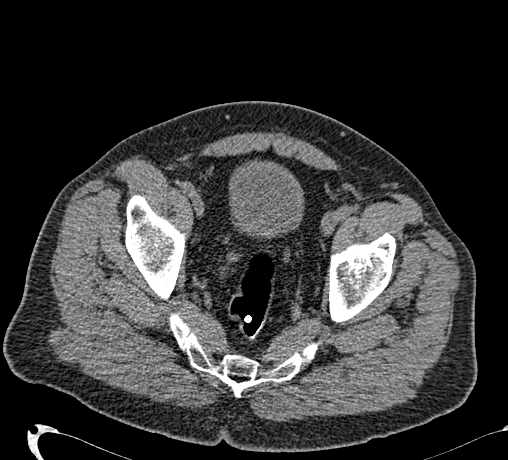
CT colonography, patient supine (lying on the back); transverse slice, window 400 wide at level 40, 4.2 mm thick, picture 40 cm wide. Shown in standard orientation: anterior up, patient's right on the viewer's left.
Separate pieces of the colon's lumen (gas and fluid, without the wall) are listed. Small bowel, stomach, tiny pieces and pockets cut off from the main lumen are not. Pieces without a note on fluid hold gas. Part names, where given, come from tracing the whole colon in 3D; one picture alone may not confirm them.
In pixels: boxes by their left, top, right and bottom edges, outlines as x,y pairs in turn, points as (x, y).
The slice lies about 10 cm below the iliac crests. Colon lumen: one piece.
1. Rectum, near the midline: outline (259,263,258,264,264,266,266,268,264,267,263,269,268,272,260,276,263,278,265,277,263,279,267,283,267,290,265,299,262,303,260,322,254,331,249,333,244,327,245,323,249,324,252,321,251,314,245,313,244,316,238,310,232,312,232,305,237,298,246,299,250,302,253,301,252,294,246,288,246,285,250,277,255,278,260,273,256,271,258,269,256,265); 1.5 cm wide; gas, with bright residue at its wall.